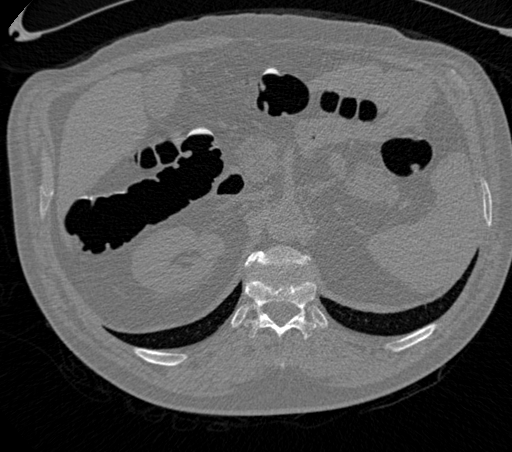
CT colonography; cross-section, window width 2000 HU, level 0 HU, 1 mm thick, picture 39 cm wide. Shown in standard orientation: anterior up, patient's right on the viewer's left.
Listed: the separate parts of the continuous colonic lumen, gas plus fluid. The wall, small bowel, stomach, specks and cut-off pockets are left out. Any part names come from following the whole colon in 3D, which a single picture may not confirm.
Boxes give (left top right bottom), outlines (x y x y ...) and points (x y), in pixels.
The fluid lies against the front wall of the bowel, so the patient is prone.
Height: about 11 cm above the top of the iliac crests. 8 separate pieces of colon lumen.
Colonic loop, on the patient's right, at outline (198 128 210 131 212 140 207 149 218 149 222 162 208 191 189 198 185 206 164 219 146 223 115 248 107 241 99 252 84 250 79 235 71 234 65 224 74 203 82 196 95 196 89 200 92 207 98 198 126 194 129 187 143 180 159 182 158 173 169 167 177 169 180 158 187 159 193 154 191 149 182 151 181 146 189 132): 3.6 cm wide, a little fluid, tagged (740 HU), up to 8 mm deep, fluid at (187 128 211 137) and (83 196 95 200). Colonic loop, on the patient's right, at (141 148 156 167): 1.1 cm wide, gas only. Colonic loop, on the patient's right, at outline (167 141 174 146 178 153 172 161 163 163 161 161 160 155 156 150 156 146): 1.3 cm wide, gas-filled, no fluid. Colonic loop, near the midline, at (257 69 308 115): 2.7 cm wide, about 5% fluid, tagged (800 HU), up to 6 mm deep, fluid at (264 69 280 76). Colonic loop, on the patient's left, at (321 92 338 111): 1.2 cm wide, no fluid. Colonic loop, on the patient's left, at (340 98 356 117): 1.2 cm wide, gas only. Colonic loop, on the patient's left, at (359 101 376 120): 1.2 cm wide, gas-filled, no fluid. Colonic loop, on the patient's left, at (381 139 431 175): 2.4 cm wide, no fluid.